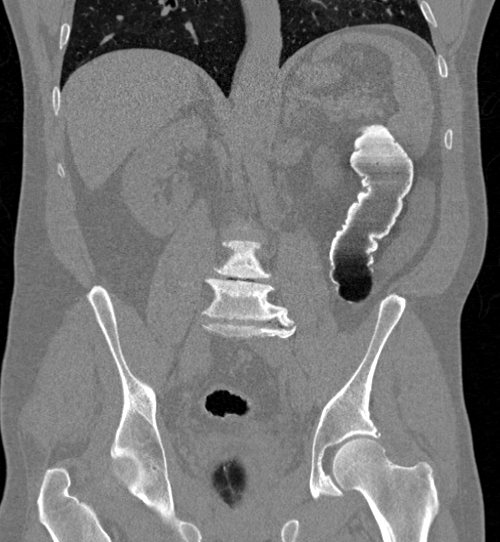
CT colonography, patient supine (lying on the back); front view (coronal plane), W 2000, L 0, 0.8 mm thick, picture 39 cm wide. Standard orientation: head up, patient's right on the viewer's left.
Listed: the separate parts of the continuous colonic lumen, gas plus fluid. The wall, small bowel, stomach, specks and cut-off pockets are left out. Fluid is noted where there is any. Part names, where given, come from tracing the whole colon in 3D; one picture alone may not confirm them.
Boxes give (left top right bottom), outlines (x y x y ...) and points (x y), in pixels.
Colon lumen: 2 pieces.
| Part | Side | Place | Width | Content |
| --- | --- | --- | --- | --- |
| rectosigmoid region | near the midline | (206 390 246 415) | 1.7 cm | gas-filled; some tagged residue lies along the wall |
| descending colon | on the patient's left | outline (372 124 388 129 411 162 412 178 408 191 399 198 401 207 387 233 371 237 375 246 368 249 372 260 366 264 371 270 370 285 363 292 364 297 353 300 341 294 341 286 331 277 331 249 359 197 368 191 363 184 365 176 351 164 351 156 356 151 356 131) | 3.8 cm | both gas and fluid |